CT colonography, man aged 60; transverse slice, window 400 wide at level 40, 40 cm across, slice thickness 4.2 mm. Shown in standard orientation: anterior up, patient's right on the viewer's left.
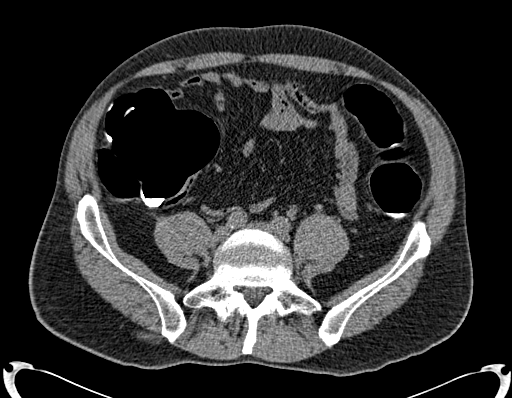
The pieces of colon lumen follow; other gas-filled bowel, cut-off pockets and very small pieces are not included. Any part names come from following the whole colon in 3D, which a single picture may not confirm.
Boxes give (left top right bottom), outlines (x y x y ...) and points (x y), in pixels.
Patient supine (face up): fluid settles along the back wall.
Height: about 3 cm below the top of the iliac crests. The open lumen of the colon shows in 4 places.
| Part | Side | Place | Width | Content |
| --- | --- | --- | --- | --- |
| cecum | on the patient's right | outline (101 151 107 152 137 183 135 194 130 196 120 196 107 186 100 172 99 156) | 1.8 cm | gas only |
| cecum | on the patient's right | outline (143 90 160 90 175 111 204 116 218 134 213 155 188 174 174 193 152 206 142 195 145 182 120 157 107 128 107 117 114 105 127 97 118 117 120 122 137 108 134 98) | 5.9 cm | under 5% fluid, contrast-tagged, about 1750 HU, up to 10 mm deep, fluid at (143 194 164 206) |
| sigmoid colon near the descending colon | on the patient's left | outline (356 86 370 87 388 99 401 122 399 140 383 146 373 139 359 117 347 105 346 96) | 2.7 cm | gas only |
| junction of the sigmoid and descending colon | on the patient's left | (371 164 420 216) | 3.5 cm | about 5% fluid, tagged (370 HU), up to 5 mm deep, fluid at (388 211 403 216) |